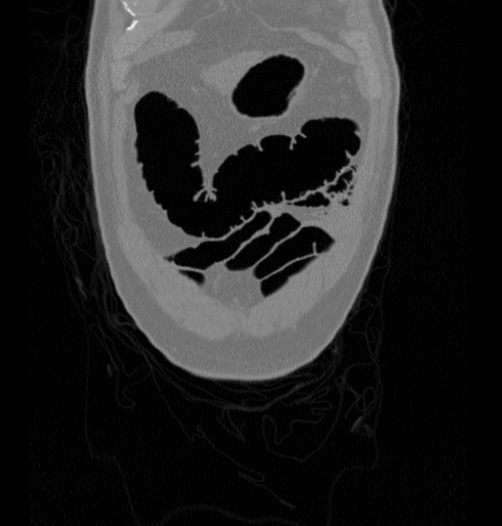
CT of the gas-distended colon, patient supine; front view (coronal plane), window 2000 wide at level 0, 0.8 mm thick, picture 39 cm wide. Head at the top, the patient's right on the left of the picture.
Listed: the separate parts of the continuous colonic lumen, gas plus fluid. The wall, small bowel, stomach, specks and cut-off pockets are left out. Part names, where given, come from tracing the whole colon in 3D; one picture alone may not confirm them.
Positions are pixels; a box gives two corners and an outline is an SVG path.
Colon lumen: one piece.
Transverse colon running into the right colic (hepatic) flexure, across the midline, at outline M151 92L184 109L196 127L197 160L189 166L200 170L202 187L193 202L203 192L205 203L217 200L214 176L238 150L251 145L262 151V139L274 135L289 137L292 150L296 136L307 137L302 128L312 120L352 122L358 148L354 154L345 148L348 162L333 178L298 197L286 199L282 189L278 202L262 200L258 206L252 200V213L241 214L242 221L220 236L188 233L156 201L138 160L135 108Z: 4.5 cm wide, gas only.